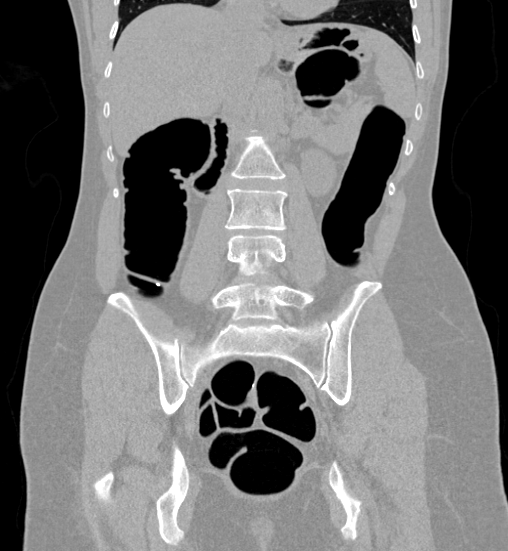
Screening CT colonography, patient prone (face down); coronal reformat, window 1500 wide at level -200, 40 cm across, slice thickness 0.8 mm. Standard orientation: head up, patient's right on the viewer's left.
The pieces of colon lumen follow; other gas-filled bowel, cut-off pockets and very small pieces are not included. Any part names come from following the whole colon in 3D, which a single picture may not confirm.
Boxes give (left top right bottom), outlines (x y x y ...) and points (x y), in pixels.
8 separate pieces of colon lumen.
1. Hepatic flexure running into the ascending colon, on the patient's right: (123 119 209 281); 4.7 cm wide; filled with gas.
2. Cecum-ascending junction, on the patient's right: outline (129 276 152 283 157 287 160 287 161 291 158 294 154 295 144 294 139 287 132 284 129 279); 1.0 cm wide; gas only.
3. Rectum near the sigmoid colon, near the midline: (209 430 301 494); 4.0 cm wide; gas only.
4. Sigmoid colon, near the midline: (212 362 253 405); 2.8 cm wide; filled with gas.
5. Sigmoid colon, near the midline: outline (267 372 289 379 303 394 304 401 298 406 298 410 309 408 314 419 314 433 309 440 302 440 268 426 263 421 263 416 271 408 268 405 259 406 257 384 260 377); 2.7 cm wide; gas-filled, no fluid.
6. Splenic flexure, on the patient's left: (296 50 358 95); 3.3 cm wide; no fluid.
7. Transverse colon near the splenic flexure, on the patient's left: (305 100 329 107); 0.6 cm wide; filled with gas.
8. Descending colon, on the patient's left: outline (376 107 398 116 403 121 404 133 380 202 363 223 362 244 352 250 357 253 356 261 343 264 328 251 322 222 339 192 363 123); 3.4 cm wide; no fluid.